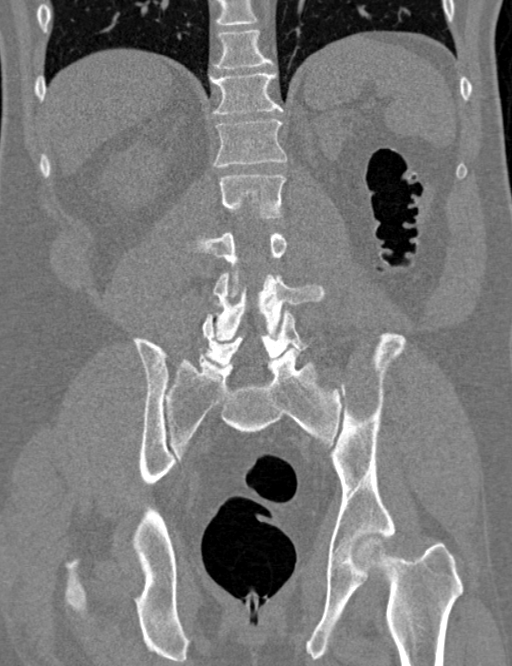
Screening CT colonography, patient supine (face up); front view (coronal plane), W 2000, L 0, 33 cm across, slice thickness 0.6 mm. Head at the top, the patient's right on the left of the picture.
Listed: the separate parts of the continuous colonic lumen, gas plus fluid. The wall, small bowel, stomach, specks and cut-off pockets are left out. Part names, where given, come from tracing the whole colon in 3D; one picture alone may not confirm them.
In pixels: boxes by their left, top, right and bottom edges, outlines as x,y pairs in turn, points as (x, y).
The open lumen of the colon shows in 3 places.
Rectum, near the midline, at (l=202, t=498, r=295, b=604): 4.6 cm wide, filled with gas. Rectosigmoid region, near the midline, at (l=246, t=456, r=296, b=501): 2.6 cm wide, gas-filled, no fluid. Descending colon, on the patient's left, at outline (380,149,398,154,406,168,400,179,408,185,419,183,421,187,420,194,412,192,409,195,412,202,406,204,407,209,417,209,412,217,414,222,401,223,404,229,415,229,415,236,408,238,408,242,414,244,413,249,403,253,402,261,392,264,385,257,392,257,394,250,383,247,385,240,377,236,381,222,375,217,372,203,372,197,377,192,369,188,367,181,370,160): 2.1 cm wide, filled with gas.